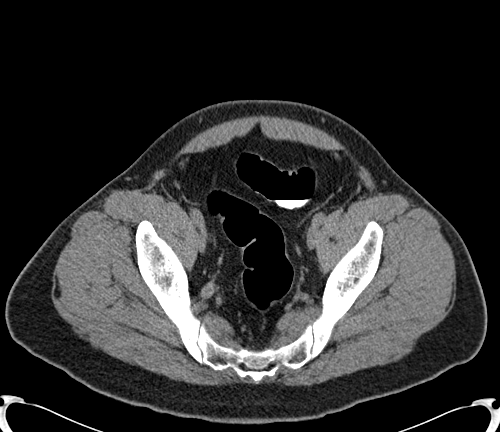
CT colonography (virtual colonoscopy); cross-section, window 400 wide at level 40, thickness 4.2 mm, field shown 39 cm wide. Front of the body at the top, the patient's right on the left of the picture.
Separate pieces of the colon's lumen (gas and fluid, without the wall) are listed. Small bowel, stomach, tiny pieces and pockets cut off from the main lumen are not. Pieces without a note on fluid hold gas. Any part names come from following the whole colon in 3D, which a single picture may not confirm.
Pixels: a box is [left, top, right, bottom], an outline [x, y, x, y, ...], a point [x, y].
Position: supine, as the fluid layers on the posterior side.
Height: about 10 cm below the top of the iliac crests. 2 separate pieces of colon lumen.
Rectum near the sigmoid colon, near the midline, at outline [216, 194, 251, 206, 259, 216, 267, 218, 279, 229, 291, 278, 286, 291, 269, 299, 264, 306, 250, 297, 244, 281, 245, 272, 255, 270, 253, 264, 245, 262, 245, 251, 258, 237, 254, 235, 244, 244, 238, 244, 230, 237, 225, 227, 227, 215, 210, 206]: 3.0 cm wide. Sigmoid colon, on the patient's left, at outline [245, 155, 257, 157, 260, 162, 270, 165, 279, 173, 286, 172, 289, 178, 293, 174, 298, 176, 300, 171, 307, 170, 312, 177, 307, 200, 301, 205, 286, 207, 254, 188, 239, 174, 239, 165]: 2.3 cm wide, fluid fills about 10%, contrast-tagged, about 620 HU, up to 8 mm deep, fluid at [273, 198, 307, 207].